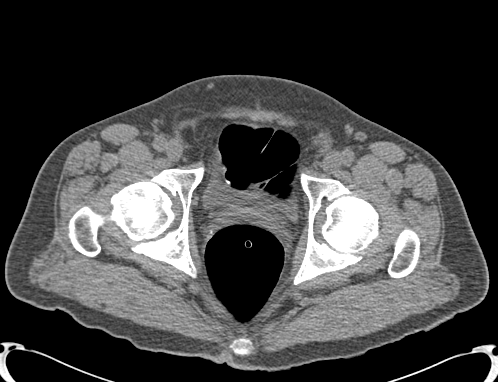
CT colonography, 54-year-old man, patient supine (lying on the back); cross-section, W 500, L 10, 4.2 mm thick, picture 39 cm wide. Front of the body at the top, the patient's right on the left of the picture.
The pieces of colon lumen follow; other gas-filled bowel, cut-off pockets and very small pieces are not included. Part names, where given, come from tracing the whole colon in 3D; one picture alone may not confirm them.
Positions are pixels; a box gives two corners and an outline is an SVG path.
Level: about 14 cm below the top of the iliac crests. The open lumen of the colon shows in 3 places.
| Part | Side | Place | Width | Content |
| --- | --- | --- | --- | --- |
| rectum | near the midline | x1=206 y1=226 x2=282 y2=318 | 5.6 cm | filled with gas |
| colon | near the midline | x1=219 y1=126 x2=297 y2=184 | 3.0 cm | gas only |
| colon | near the midline | outline M290 168L291 172L288 182L283 187L275 190H272L269 187H267L268 183L271 180Z | 1.0 cm | no fluid |